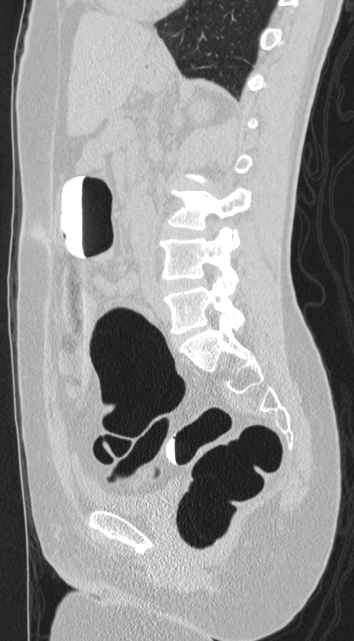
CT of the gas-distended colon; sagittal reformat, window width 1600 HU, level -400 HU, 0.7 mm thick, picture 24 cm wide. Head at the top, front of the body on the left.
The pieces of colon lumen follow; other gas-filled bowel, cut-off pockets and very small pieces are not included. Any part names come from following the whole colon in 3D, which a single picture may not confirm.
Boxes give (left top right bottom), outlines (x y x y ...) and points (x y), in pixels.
Position: prone, as the fluid layers on the front side.
The plane lies 2 cm left of the midline. 4 separate pieces of colon lumen.
Transverse colon at (61 176 112 256): 3.4 cm wide, fluid fills about 45%, tagged bright, near 860 HU, up to 18 mm deep, fluid at (61 176 86 256). Transverse colon at (90 308 184 437): 5.1 cm wide, gas only. Sigmoid colon at outline (211 408 218 408 227 414 230 418 229 428 214 439 198 446 187 462 173 463 167 455 167 445 170 439 175 437 185 426 194 423): 1.9 cm wide, 10% of it is fluid, tagged (1470 HU), up to 7 mm deep, fluid at (167 438 177 463). Rectum near the sigmoid colon at outline (251 426 264 426 278 438 279 464 275 470 266 471 254 463 253 470 263 480 261 489 245 500 229 500 235 510 223 533 204 547 191 546 180 534 177 514 194 481 193 467 208 451 228 446): 3.7 cm wide, no fluid.